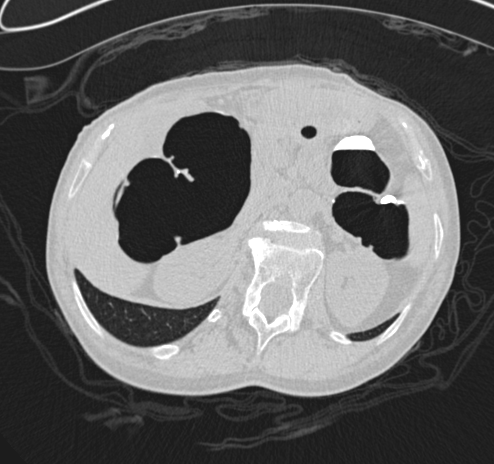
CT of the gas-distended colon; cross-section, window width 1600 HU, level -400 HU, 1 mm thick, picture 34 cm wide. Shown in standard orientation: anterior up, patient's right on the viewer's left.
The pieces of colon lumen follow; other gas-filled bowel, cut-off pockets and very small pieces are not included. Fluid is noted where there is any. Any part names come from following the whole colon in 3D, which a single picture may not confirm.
Boxes give (left top right bottom), outlines (x y x y ...) and points (x y), in pixels.
Patient prone (face down): fluid settles along the front wall.
The slice lies about 9 cm above the top of the iliac crests. 3 separate pieces of colon lumen.
Stretch from the transverse colon to the ascending colon, on the patient's right, at (115 113 250 262): 4.6 cm wide. Left colic (splenic) flexure running into the transverse colon, on the patient's left, at (331 136 388 192): 3.1 cm wide, 20% of it is fluid, tagged (2310 HU), up to 11 mm deep, fluid at (335 136 373 151). Descending colon near the left colic (splenic) flexure, on the patient's left, at (333 192 407 258): 3.1 cm wide, fluid fills about 5%, tagged bright, near 2210 HU, up to 8 mm deep, fluid at (379 195 402 206).